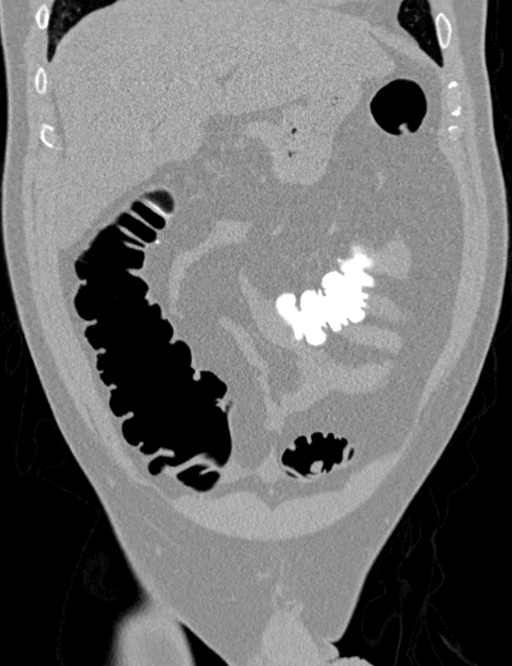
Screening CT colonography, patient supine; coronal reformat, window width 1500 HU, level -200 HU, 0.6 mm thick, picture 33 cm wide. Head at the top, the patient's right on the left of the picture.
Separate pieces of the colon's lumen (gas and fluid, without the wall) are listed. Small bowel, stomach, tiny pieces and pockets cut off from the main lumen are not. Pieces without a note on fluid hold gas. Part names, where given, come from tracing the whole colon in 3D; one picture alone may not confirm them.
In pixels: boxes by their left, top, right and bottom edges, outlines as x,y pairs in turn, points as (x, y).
The open lumen of the colon shows in 7 places.
| Part | Side | Place | Width | Content |
| --- | --- | --- | --- | --- |
| stretch from the ascending colon to the cecum | on the patient's right | outline (114,224,142,244,122,240,143,253,141,266,125,271,146,284,143,298,150,307,158,305,159,317,172,329,168,342,189,349,192,380,209,372,225,386,214,399,225,413,230,441,223,463,203,451,150,472,154,459,173,458,175,452,160,446,146,453,143,441,132,445,123,424,134,412,117,416,110,406,117,386,107,385,97,367,97,356,106,349,93,347,86,336,98,320,83,318,76,308,87,279,78,276,75,265) | 4.8 cm | gas |
| ascending colon near the hepatic flexure | on the patient's right | outline (125,213,130,215,132,218,138,220,146,227,153,230,155,234,152,241,145,241,137,234,132,232,130,229,118,223,121,215) | 0.8 cm | gas |
| ascending colon near the hepatic flexure | on the patient's right | outline (136,202,141,203,151,210,152,209,148,206,149,205,150,207,160,213,156,214,163,219,163,226,160,228,154,227,151,223,136,212,132,208,133,204) | 0.8 cm | gas-filled; some tagged residue lies along the wall |
| cecum | on the patient's right | outline (194,466,204,467,198,472,199,476,202,476,203,474,209,472,215,472,218,474,215,481,212,483,210,487,206,488,205,490,198,490,193,486,187,485,183,480,180,480,177,476,179,473) | 1.0 cm | gas |
| transverse colon | on the patient's left | outline (353,245,360,245,363,252,374,259,374,266,365,270,374,284,361,289,368,295,361,308,362,318,342,324,336,331,322,327,324,340,317,345,305,338,296,338,278,312,277,299,283,294,292,294,297,305,306,290,323,290,325,275,333,270,341,271,340,260,352,257) | 2.8 cm | filled with fluid, tagged (770 HU) |
| sigmoid colon | on the patient's left | outline (314,433,321,433,323,438,331,433,334,439,339,441,342,438,345,439,346,443,342,448,340,461,333,462,327,471,324,467,322,470,324,462,321,458,314,460,310,463,310,472,305,473,301,473,293,466,283,462,282,457,286,449,291,452,296,450,295,441,297,438,305,437,309,446) | 1.5 cm | gas |
| left colic (splenic) flexure | on the patient's left | (l=371, t=80, r=425, b=133) | 2.7 cm | gas |